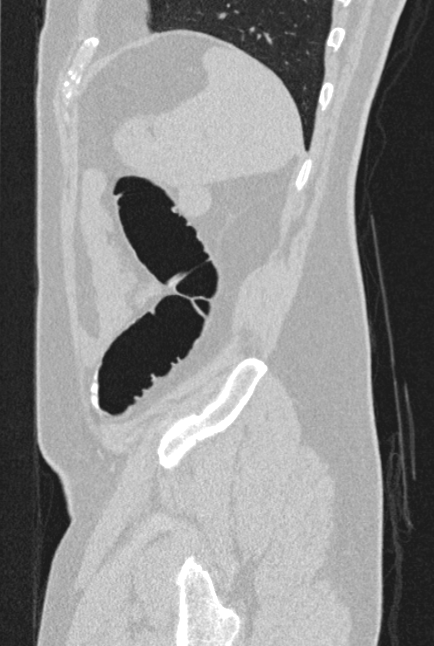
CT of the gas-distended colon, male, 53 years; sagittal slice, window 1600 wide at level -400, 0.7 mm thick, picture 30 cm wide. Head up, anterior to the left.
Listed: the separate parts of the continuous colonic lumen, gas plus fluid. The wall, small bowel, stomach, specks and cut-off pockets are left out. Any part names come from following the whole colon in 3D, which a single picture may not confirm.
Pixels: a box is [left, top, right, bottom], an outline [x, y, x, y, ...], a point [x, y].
Patient prone (lying on the front): fluid settles along the front wall.
The plane lies 11 cm left of the midline. 3 separate pieces of colon lumen.
Descending colon near the sigmoid colon at outline [172, 295, 186, 298, 202, 317, 199, 335, 183, 357, 176, 356, 176, 362, 169, 363, 164, 375, 151, 372, 151, 384, 140, 390, 140, 396, 134, 395, 133, 403, 123, 411, 97, 409, 92, 402, 92, 386, 106, 352, 124, 331, 148, 312, 154, 315, 163, 298]: 3.7 cm wide, a little fluid, contrast-tagged, about 480 HU, up to 6 mm deep, fluid at [92, 374, 100, 409]. Descending colon at outline [126, 177, 141, 178, 160, 188, 173, 204, 170, 211, 194, 229, 195, 238, 208, 256, 204, 261, 215, 269, 215, 289, 209, 297, 191, 296, 177, 289, 191, 269, 162, 282, 140, 260, 120, 217, 118, 201, 123, 193, 114, 193, 118, 181]: 3.9 cm wide, no fluid. Descending colon at [195, 300, 208, 313]: 0.7 cm wide, filled with gas.